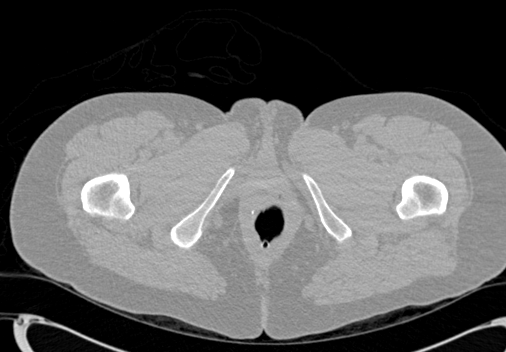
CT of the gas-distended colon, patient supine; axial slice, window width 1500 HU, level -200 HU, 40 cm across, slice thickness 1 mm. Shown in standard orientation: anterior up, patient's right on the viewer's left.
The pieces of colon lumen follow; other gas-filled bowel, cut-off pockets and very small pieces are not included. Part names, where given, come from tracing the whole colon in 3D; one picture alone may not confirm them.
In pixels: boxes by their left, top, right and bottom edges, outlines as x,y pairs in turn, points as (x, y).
Height: about 21 cm below the top of the iliac crests. Colon lumen: one piece.
1. Rectum, near the midline: (l=255, t=207, r=283, b=241); 2.1 cm wide; filled with gas.